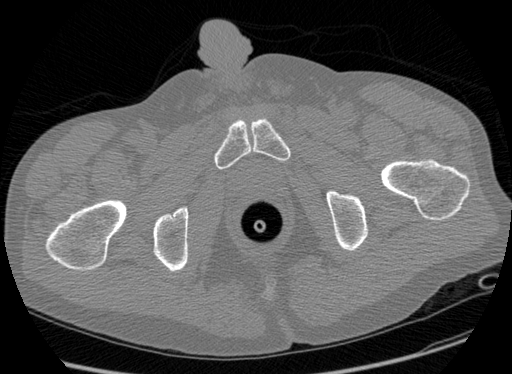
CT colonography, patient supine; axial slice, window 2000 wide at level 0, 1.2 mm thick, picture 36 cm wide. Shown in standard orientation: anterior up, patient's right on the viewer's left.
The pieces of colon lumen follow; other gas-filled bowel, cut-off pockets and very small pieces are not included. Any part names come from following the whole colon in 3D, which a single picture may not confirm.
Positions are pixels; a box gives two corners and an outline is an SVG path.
Level: about 16 cm below the top of the iliac crests. Colon lumen: one piece.
| Part | Side | Place | Width | Content |
| --- | --- | --- | --- | --- |
| rectum | near the midline | x1=242 y1=202 x2=281 y2=240 | 2.6 cm | no fluid |